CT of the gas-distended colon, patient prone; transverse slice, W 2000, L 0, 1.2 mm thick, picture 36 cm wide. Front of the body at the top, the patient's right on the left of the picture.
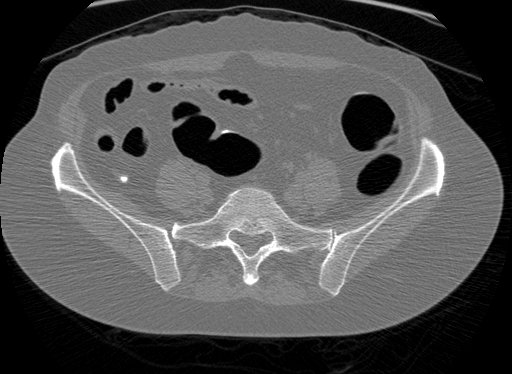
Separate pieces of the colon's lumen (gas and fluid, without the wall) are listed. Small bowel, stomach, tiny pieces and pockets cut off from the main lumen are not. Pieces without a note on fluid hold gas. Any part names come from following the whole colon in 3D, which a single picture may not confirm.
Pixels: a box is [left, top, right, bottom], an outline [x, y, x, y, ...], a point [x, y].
Height: about 3 cm below the top of the iliac crests. The open lumen of the colon shows in 4 places.
| Part | Side | Place | Width | Content |
| --- | --- | --- | --- | --- |
| sigmoid colon | on the patient's right | [173, 103, 199, 119] | 1.0 cm | gas |
| sigmoid colon | on the patient's right | outline [193, 116, 203, 116, 214, 123, 209, 141, 230, 133, 253, 143, 259, 152, 257, 162, 246, 171, 224, 175, 183, 154, 174, 140, 173, 130] | 2.9 cm | gas, with bright residue at its wall |
| sigmoid-descending junction | on the patient's left | [342, 95, 393, 150] | 3.3 cm | gas |
| sigmoid-descending junction | on the patient's left | [357, 155, 400, 194] | 2.1 cm | gas |